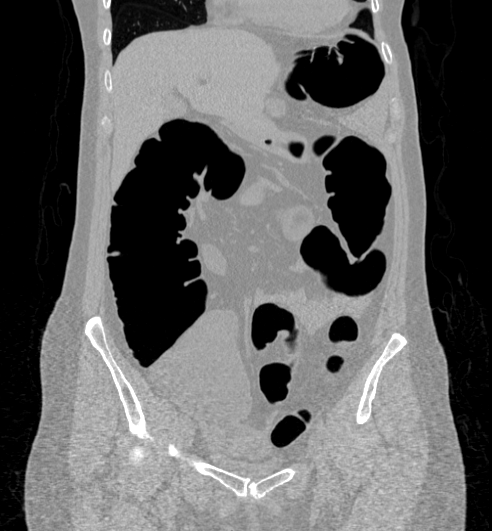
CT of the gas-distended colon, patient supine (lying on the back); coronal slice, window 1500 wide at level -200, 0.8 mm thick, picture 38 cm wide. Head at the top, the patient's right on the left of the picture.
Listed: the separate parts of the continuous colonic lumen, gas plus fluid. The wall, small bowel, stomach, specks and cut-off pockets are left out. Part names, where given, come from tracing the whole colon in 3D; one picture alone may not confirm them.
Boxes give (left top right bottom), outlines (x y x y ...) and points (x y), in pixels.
11 separate pieces of colon lumen.
1. Stretch from the right colic (hepatic) flexure to the cecum-ascending junction, on the patient's right: outline (174 120 208 127 240 157 244 172 225 199 205 188 206 164 192 173 199 188 193 197 186 194 189 205 176 211 185 226 177 230 175 243 188 239 196 246 196 255 187 260 197 260 200 272 182 284 204 282 204 309 145 366 134 356 118 313 107 260 121 254 108 252 111 213 143 143 161 141 160 128); 5.5 cm wide; gas-filled, no fluid.
2. Cecum, on the patient's right: (148 327 252 423); 6.0 cm wide; filled with fluid, not tagged, about 30 HU.
3. Sigmoid colon, near the midline: (252 304 293 349); 2.3 cm wide; gas only.
4. Sigmoid colon, on the patient's left: (260 363 289 401); 2.1 cm wide; gas-filled, no fluid.
5. Sigmoid colon, on the patient's left: outline (290 415 298 418 303 423 304 429 287 444 278 446 272 441 271 435 276 426 286 416); 1.7 cm wide; filled with gas.
6. Splenic flexure running into the transverse colon, on the patient's left: (286 35 383 106); 3.3 cm wide; gas-filled, no fluid.
7. Transverse colon, on the patient's left: outline (317 226 326 227 337 238 350 265 361 262 374 250 382 253 384 271 373 289 357 295 334 290 328 285 327 276 304 260 300 252 302 242); 3.0 cm wide; no fluid.
8. Transverse colon, on the patient's left: (314 136 333 155); 1.0 cm wide; gas-filled, no fluid.
9. Transverse colon, on the patient's left: (323 136 390 257); 4.2 cm wide; no fluid.
10. Sigmoid colon near the descending colon, on the patient's left: (327 356 342 370); 0.9 cm wide; no fluid.
11. Junction of the sigmoid and descending colon, on the patient's left: (329 316 356 341); 1.8 cm wide; filled with gas.